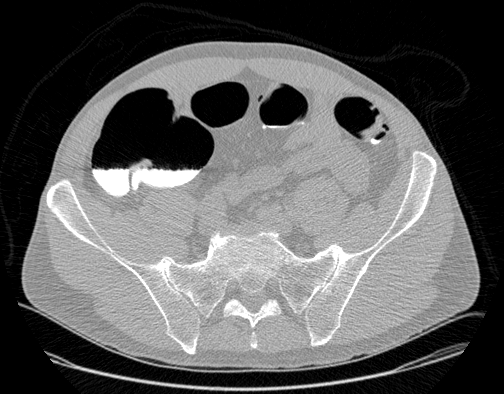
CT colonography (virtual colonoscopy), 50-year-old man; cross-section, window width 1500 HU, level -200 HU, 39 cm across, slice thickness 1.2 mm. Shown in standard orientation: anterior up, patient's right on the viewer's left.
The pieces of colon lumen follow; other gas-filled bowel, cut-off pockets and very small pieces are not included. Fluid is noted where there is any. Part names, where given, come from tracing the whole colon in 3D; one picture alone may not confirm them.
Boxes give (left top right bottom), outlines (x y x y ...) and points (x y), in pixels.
Position: supine (lying on the back), as the fluid layers on the back side.
The slice lies about 6 cm below the top of the iliac crests. Colon lumen: 4 pieces.
1. Loop of colon, on the patient's right: outline (147 88 166 92 173 107 173 124 186 117 208 131 213 141 212 152 191 179 165 187 147 183 147 171 163 169 162 164 143 156 130 161 128 191 112 195 94 174 93 150 114 106 126 95); 5.0 cm wide; fluid fills about 20%, tagged bright, near 920 HU, up to 24 mm deep, fluid at (93 166 130 196) and (147 167 199 187).
2. Loop of colon, near the midline: (191 82 248 126); 3.2 cm wide.
3. Loop of colon, on the patient's left: (260 84 306 124); 2.6 cm wide; gas-filled; some tagged residue lies along the wall.
4. Loop of colon, on the patient's left: outline (355 97 364 99 371 104 368 106 371 111 376 109 378 112 374 116 373 122 356 132 359 137 342 126 335 115 336 105 342 99); 2.5 cm wide.